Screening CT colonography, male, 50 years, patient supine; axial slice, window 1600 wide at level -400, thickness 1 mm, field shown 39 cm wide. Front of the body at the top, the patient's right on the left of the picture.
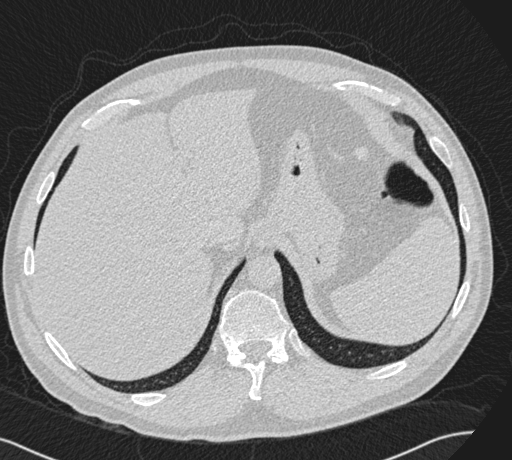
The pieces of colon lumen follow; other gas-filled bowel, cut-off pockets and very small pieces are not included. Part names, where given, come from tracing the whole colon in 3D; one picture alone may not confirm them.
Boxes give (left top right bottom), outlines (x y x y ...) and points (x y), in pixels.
The slice lies about 17 cm above the iliac crests. One piece of colon lumen.
1. Splenic flexure, on the patient's left: outline (401 163 426 183 427 188 432 194 430 202 422 205 416 204 415 202 392 196 393 194 389 193 386 181 390 169 394 164); 2.2 cm wide; no fluid.